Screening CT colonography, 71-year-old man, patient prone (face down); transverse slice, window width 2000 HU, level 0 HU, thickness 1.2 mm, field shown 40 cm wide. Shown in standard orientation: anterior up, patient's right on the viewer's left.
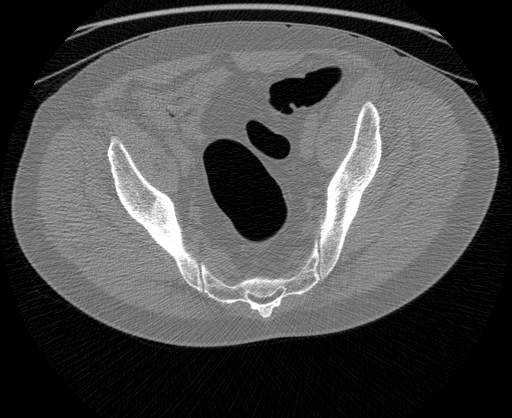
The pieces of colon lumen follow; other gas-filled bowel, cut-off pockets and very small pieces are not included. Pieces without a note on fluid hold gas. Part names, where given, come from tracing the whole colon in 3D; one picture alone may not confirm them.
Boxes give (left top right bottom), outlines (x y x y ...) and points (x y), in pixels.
Height: about 10 cm below the iliac crests. The open lumen of the colon shows in 3 places.
1. Sigmoid colon near the rectum, near the midline: outline (218 140 245 147 278 186 286 215 271 235 259 240 244 236 214 198 203 156 207 147); 4.6 cm wide.
2. Sigmoid colon, near the midline: outline (250 121 258 122 273 134 280 135 285 138 289 145 288 153 284 157 276 158 266 154 253 144 249 138 247 130 247 124); 1.7 cm wide.
3. Sigmoid colon, on the patient's left: outline (326 68 338 68 337 72 340 73 338 80 318 101 299 106 290 101 288 107 291 112 289 113 282 112 282 108 279 110 270 102 270 88 273 84 285 79 303 79 309 73); 2.1 cm wide.